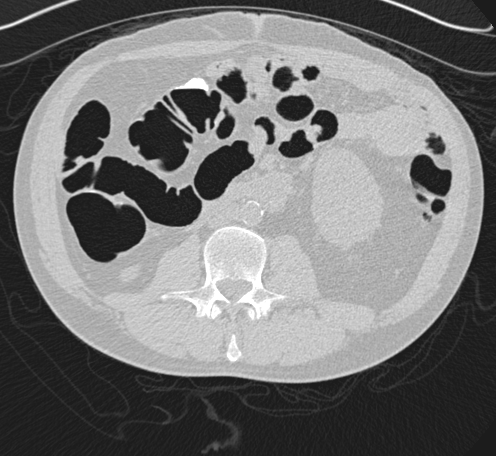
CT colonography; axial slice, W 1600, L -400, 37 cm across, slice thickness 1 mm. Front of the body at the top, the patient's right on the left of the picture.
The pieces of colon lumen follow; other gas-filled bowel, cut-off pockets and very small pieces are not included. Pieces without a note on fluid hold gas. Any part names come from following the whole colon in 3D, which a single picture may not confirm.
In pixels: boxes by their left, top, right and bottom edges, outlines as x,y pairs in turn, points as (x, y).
Position: prone (lying on the front), as the fluid layers on the anterior side.
Height: about 4 cm above the iliac crests. The open lumen of the colon shows in 6 places.
1. Ascending colon near the hepatic flexure, on the patient's right: (l=67, t=193, r=144, b=261); 3.9 cm wide.
2. Transverse colon, on the patient's right: outline (158,102,191,131,174,118,168,117,191,138,189,142,182,140,187,153,182,163,171,170,165,169,159,157,146,158,140,152,140,145,133,145,129,138,130,127,137,121,144,121,145,114,156,109); 3.0 cm wide.
3. Transverse colon, on the patient's right: outline (193,79,201,79,207,85,209,91,206,95,208,97,212,91,217,92,220,96,219,110,212,121,213,125,211,128,211,119,206,117,202,132,199,132,191,123,171,96,171,92,175,87,184,85); 2.3 cm wide; about 15% fluid, tagged bright, near 1200 HU, fluid at (l=179, t=79, r=209, b=94).
4. Transverse colon, near the midline: (l=217, t=115, r=233, b=138); 1.0 cm wide.
5. Descending colon, on the patient's left: outline (421,155,427,156,438,169,448,170,450,172,449,186,445,194,442,195,435,193,412,178,410,174,412,163,417,156); 1.8 cm wide.
6. Loop of colon, on the patient's left: (l=432, t=200, r=444, b=212); 0.8 cm wide.